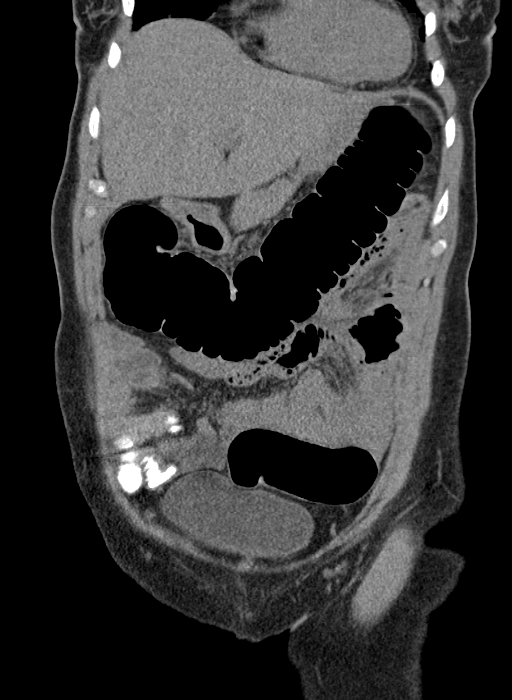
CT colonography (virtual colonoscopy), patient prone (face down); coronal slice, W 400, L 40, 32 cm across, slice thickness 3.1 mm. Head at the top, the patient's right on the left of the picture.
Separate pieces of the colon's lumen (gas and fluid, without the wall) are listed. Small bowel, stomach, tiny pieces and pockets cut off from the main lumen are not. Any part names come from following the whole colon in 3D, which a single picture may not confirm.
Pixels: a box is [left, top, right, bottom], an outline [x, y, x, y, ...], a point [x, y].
Colon lumen: 3 pieces.
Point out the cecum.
On the patient's right, [120, 467, 139, 488], 1.1 cm wide, fluid-filled, almost no gas, tagged (1050 HU).
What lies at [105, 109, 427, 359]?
Transverse colon near the left colic (splenic) flexure and right colic (hepatic) flexure, 4.4 cm wide, gas only.
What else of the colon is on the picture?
Sigmoid colon near the descending colon, on the patient's left, [229, 430, 375, 502], 3.3 cm wide, gas only.